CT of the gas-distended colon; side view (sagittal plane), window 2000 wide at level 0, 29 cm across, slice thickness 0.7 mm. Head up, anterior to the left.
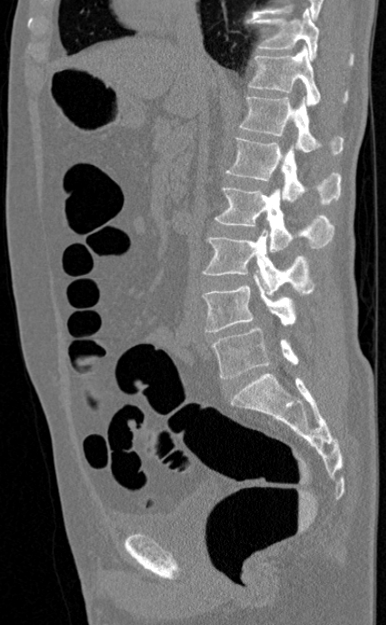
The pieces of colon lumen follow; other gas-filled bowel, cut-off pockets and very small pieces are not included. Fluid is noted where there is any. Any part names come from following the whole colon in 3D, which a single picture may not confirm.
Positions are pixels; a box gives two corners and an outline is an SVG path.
Position: supine, as the fluid layers on the back side.
The plane lies 1 cm right of the midline. 6 separate pieces of colon lumen.
| Part | Place | Width | Content |
| --- | --- | --- | --- |
| transverse colon | x1=64 y1=164 x2=123 y2=233 | 3.6 cm | gas |
| sigmoid colon | outline M142 344L165 352L175 366L184 398L167 413H160L151 405L143 392L149 385L141 379L132 381L136 390L134 392L124 391L118 384V361L129 349Z | 2.6 cm | gas |
| sigmoid colon | x1=158 y1=432 x2=173 y2=456 | 0.9 cm | gas |
| sigmoid colon | x1=163 y1=450 x2=186 y2=468 | 0.8 cm | gas |
| sigmoid colon near the rectum | outline M189 404L199 405L200 411L214 408L240 426L286 445L296 461L306 463L309 480L267 481L262 475L236 480L210 468L185 443V430L177 432L169 426V419Z | 3.8 cm | fluid fills about 5%, tagged bright, near 250 HU, up to 11 mm deep, fluid at x1=296 y1=460 x2=310 y2=482 |
| rectum | outline M255 487L309 489L316 499V514L301 533L277 540L244 558L239 572L241 584L214 565L206 540L207 524L218 503L241 489Z | 4.5 cm | 10% of it is fluid, tagged (270 HU), up to 16 mm deep, fluid at x1=295 y1=488 x2=316 y2=533 |